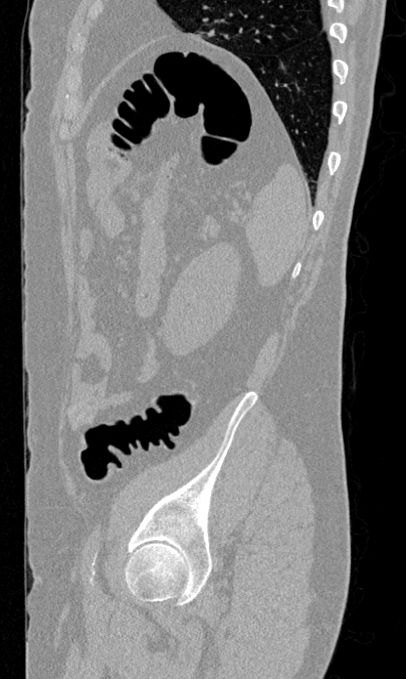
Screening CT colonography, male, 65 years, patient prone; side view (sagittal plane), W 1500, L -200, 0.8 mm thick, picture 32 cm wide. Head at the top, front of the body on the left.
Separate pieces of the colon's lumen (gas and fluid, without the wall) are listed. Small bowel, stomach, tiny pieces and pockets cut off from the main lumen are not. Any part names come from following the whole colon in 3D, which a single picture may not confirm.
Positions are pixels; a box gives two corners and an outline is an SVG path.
The plane lies 9 cm left of the midline. Colon lumen: 5 pieces.
| Part | Place | Width | Content |
| --- | --- | --- | --- |
| sigmoid colon near the descending colon | outline M171 395H182L189 404V416L177 426V434L167 432L168 439L173 443L172 448L159 438L158 444L149 440L146 450L136 438V447L129 441L127 443L130 453L127 454L109 443L106 449L120 466L109 461L102 477L88 475L81 456L89 446L85 435L89 429L100 425L113 426L119 421L129 425L137 416L145 421L148 409L158 414L163 411L157 403L160 396Z | 2.1 cm | filled with gas |
| transverse colon | x1=112 y1=135 x2=129 y2=149 | 0.6 cm | gas-filled, no fluid |
| transverse colon near the left colic (splenic) flexure | outline M146 74L153 77L165 94L169 103L168 110L162 117L158 116L152 122L149 132L139 142H133L118 132L113 123L117 119L128 128H133L126 119L120 116L118 109L123 101L131 110L136 111L134 104L124 96L126 90L135 91L132 84L136 81H140L144 88L150 94L152 93L143 77Z | 2.1 cm | no fluid |
| descending colon running into the left colic (splenic) flexure | outline M170 52L181 53L183 57L191 52L202 56L238 85L250 114L245 139L209 133L204 125L205 105L201 101L194 114L186 117L176 114V97L154 72L158 57Z | 3.7 cm | gas-filled, no fluid |
| descending colon | x1=202 y1=136 x2=236 y2=163 | 1.7 cm | gas only |